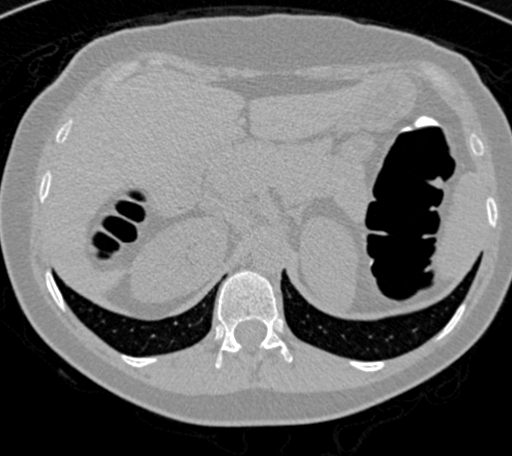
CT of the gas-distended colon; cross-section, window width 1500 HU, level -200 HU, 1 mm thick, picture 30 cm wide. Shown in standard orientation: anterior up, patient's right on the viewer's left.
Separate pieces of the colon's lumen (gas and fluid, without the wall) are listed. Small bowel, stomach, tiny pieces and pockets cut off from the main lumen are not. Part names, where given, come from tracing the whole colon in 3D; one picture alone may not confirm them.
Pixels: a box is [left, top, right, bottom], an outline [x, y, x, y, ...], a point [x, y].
Patient prone: fluid settles along the anterior wall.
Level: about 13 cm above the top of the iliac crests. 4 separate pieces of colon lumen.
1. Hepatic flexure, on the patient's right: [94, 233, 118, 257]; 0.9 cm wide; no fluid.
2. Hepatic flexure, on the patient's right: outline [110, 216, 119, 218, 131, 224, 135, 229, 135, 238, 130, 241, 123, 241, 108, 230, 103, 223, 106, 218]; 1.1 cm wide; no fluid.
3. Hepatic flexure, on the patient's right: [116, 201, 143, 221]; 0.9 cm wide; filled with gas.
4. Descending colon running into the left colic (splenic) flexure, on the patient's left: outline [421, 117, 438, 123, 454, 166, 444, 180, 440, 175, 425, 180, 442, 191, 440, 202, 428, 208, 438, 216, 437, 228, 420, 236, 435, 239, 429, 263, 422, 270, 432, 274, 430, 284, 397, 299, 380, 289, 371, 268, 375, 259, 367, 249, 370, 234, 389, 234, 369, 228, 366, 218, 370, 203, 377, 200, 373, 189, 389, 151, 402, 129]; 3.2 cm wide; under 5% fluid, contrast-tagged, about 830 HU, fluid at [402, 117, 439, 132].